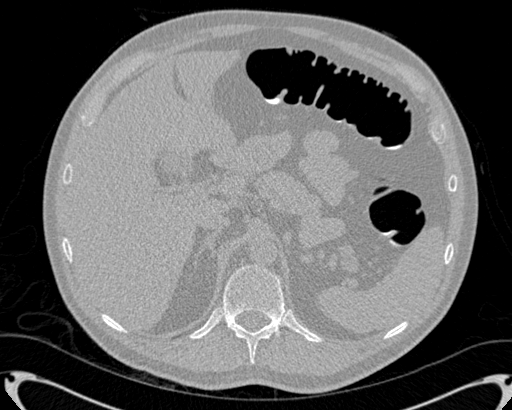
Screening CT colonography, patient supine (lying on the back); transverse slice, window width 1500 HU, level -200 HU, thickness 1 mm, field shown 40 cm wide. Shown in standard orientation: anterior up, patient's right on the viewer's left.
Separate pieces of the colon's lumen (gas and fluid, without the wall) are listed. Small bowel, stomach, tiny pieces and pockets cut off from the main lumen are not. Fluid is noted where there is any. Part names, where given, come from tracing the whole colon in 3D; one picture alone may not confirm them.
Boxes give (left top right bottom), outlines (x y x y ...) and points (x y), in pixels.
The slice lies about 18 cm above the iliac crests. 2 separate pieces of colon lumen.
| Part | Side | Place | Width | Content |
| --- | --- | --- | --- | --- |
| left colic (splenic) flexure running into the transverse colon | on the patient's left | outline (282 48 289 56 310 51 312 67 324 58 335 66 335 75 344 68 348 77 357 71 364 84 371 78 387 88 387 98 398 94 409 112 406 138 384 145 379 135 367 136 345 117 333 118 329 102 316 105 323 83 309 104 301 94 286 102 286 87 278 103 268 103 248 74 247 60 257 50) | 3.4 cm | under 5% fluid, contrast-tagged, about 770 HU, up to 9 mm deep, fluid at (266 94 279 104) |
| descending colon near the left colic (splenic) flexure | on the patient's left | (370 191 424 243) | 2.8 cm | gas, with bright residue at its wall |